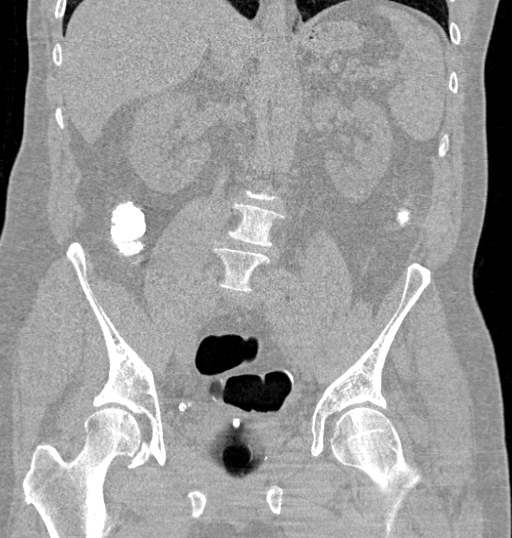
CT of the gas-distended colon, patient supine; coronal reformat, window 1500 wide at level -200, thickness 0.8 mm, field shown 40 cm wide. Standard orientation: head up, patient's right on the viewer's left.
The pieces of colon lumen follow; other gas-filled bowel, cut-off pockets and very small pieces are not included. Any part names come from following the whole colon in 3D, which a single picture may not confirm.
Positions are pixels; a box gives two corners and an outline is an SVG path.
The open lumen of the colon shows in 5 places.
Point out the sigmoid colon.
On the patient's right, x1=196 y1=335 x2=256 y2=374, 2.8 cm wide, gas only; near the midline, x1=224 y1=372 x2=293 y2=411, 2.6 cm wide, gas-filled; some tagged residue lies along the wall.
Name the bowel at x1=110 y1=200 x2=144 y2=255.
Ascending colon near the hepatic flexure, 2.3 cm wide, filled with fluid, tagged (1470 HU).
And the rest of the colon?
Rectum, x1=223 y1=445 x2=250 y2=471, 1.8 cm wide, gas-filled, no fluid.
Descending colon, on the patient's left, x1=398 y1=211 x2=407 y2=222, 0.7 cm wide, filled with fluid, contrast-tagged, about 770 HU.